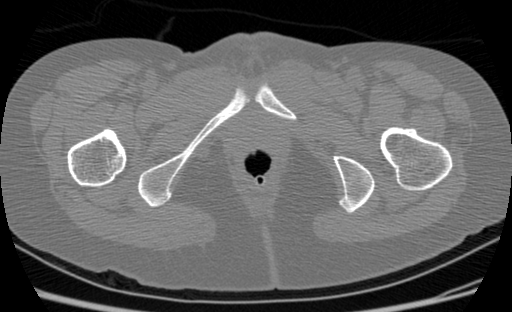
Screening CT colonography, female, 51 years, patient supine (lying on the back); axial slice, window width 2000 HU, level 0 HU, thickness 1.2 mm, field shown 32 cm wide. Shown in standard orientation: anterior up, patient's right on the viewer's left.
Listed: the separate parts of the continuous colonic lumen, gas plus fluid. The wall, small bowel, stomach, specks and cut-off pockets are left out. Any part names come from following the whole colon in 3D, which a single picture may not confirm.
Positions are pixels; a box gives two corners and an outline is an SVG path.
Level: about 17 cm below the iliac crests. One piece of colon lumen.
| Part | Side | Place | Width | Content |
| --- | --- | --- | --- | --- |
| rectum | near the midline | outline M258 151L265 154L270 160L268 168L262 174L258 173L254 176L251 172L247 170L245 161L250 156H255Z | 1.2 cm | gas-filled, no fluid |